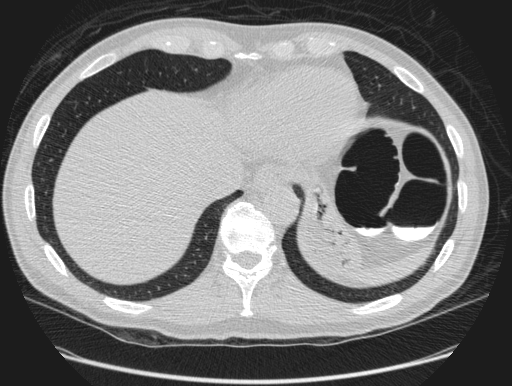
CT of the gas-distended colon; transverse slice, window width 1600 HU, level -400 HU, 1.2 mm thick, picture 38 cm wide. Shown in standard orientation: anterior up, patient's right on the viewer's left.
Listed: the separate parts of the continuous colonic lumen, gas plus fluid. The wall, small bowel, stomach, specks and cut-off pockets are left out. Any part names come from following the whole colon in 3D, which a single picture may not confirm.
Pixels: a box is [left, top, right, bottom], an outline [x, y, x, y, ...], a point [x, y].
Patient supine: fluid settles along the back wall.
The slice lies about 19 cm above the iliac crests. 2 separate pieces of colon lumen.
Left colic (splenic) flexure running into the transverse colon, on the patient's left, at outline [376, 129, 384, 131, 383, 136, 391, 140, 396, 149, 392, 158, 398, 161, 397, 180, 386, 204, 376, 214, 379, 217, 393, 208, 402, 188, 411, 180, 445, 186, 443, 210, 424, 237, 404, 240, 396, 235, 390, 220, 385, 221, 380, 232, 363, 234, 338, 209, 335, 188, 339, 174, 357, 169, 356, 165, 344, 166, 343, 157, 358, 136]: 3.5 cm wide, 10% of it is fluid, contrast-tagged, about 900 HU, up to 12 mm deep, fluid at [392, 224, 433, 240] and [354, 225, 383, 235]. Left colic (splenic) flexure, on the patient's left, at outline [412, 133, 427, 138, 437, 150, 445, 174, 444, 183, 441, 183, 435, 177, 418, 176, 407, 168, 403, 159, 403, 144, 408, 135]: 2.5 cm wide, gas-filled, no fluid.